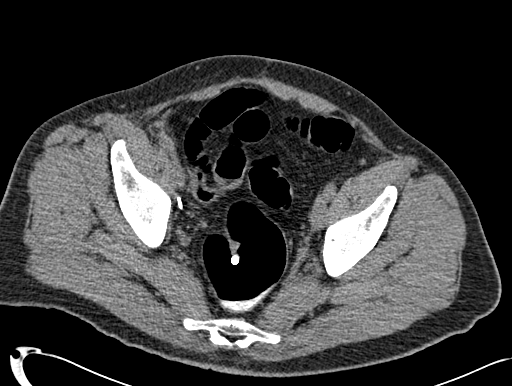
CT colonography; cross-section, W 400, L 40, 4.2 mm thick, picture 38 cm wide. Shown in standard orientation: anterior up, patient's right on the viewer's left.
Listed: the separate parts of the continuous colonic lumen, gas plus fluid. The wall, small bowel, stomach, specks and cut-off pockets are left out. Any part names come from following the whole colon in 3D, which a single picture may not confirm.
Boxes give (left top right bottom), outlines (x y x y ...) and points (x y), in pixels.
Position: supine (face up), as the fluid layers on the posterior side.
Height: about 10 cm below the iliac crests. 3 separate pieces of colon lumen.
Rectosigmoid region, near the midline, at outline (238 205 254 209 272 224 284 247 280 274 245 309 223 305 205 260 205 245 215 236 225 241 232 266 243 260 239 249 242 242 233 236 230 228 231 212): 3.1 cm wide, 5% of it is fluid, tagged bright, near 250 HU, up to 10 mm deep, fluid at (220 296 256 309). Sigmoid colon, near the midline, at outline (263 162 267 163 267 167 272 172 276 173 272 177 276 181 282 179 287 184 288 197 279 206 270 204 261 198 252 188 250 171): 1.8 cm wide, gas-filled, no fluid. Sigmoid colon, on the patient's left, at outline (317 117 321 117 321 122 323 124 330 119 341 121 343 122 344 132 347 135 349 133 349 127 352 133 347 140 339 140 336 143 334 150 329 150 321 142 314 141 312 123): 1.8 cm wide, no fluid.